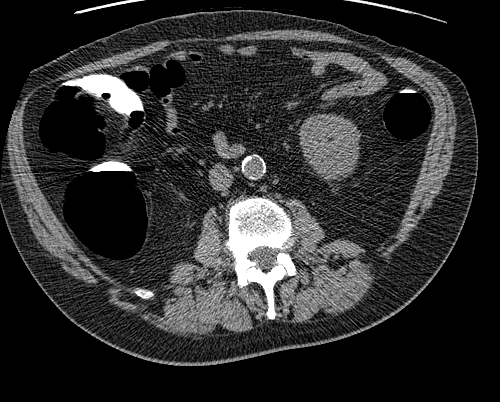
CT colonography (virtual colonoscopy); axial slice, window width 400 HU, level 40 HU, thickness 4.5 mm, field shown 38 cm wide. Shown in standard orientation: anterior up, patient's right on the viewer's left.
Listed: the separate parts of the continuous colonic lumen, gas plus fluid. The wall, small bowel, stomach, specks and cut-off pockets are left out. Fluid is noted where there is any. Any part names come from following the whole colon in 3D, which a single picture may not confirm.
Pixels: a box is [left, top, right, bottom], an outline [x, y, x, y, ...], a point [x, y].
Patient prone (face down): fluid settles along the front wall.
Height: about 4 cm above the top of the iliac crests. 3 separate pieces of colon lumen.
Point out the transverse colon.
On the patient's right, [42, 103, 103, 156], 2.9 cm wide.
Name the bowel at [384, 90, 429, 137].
Descending colon, 3.3 cm wide, about 5% fluid, contrast-tagged, about 320 HU, up to 4 mm deep, fluid at [400, 90, 416, 94].
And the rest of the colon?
Ascending colon, on the patient's right, [64, 162, 146, 258], 4.9 cm wide, about 5% fluid, tagged bright, near 1500 HU, up to 9 mm deep, fluid at [92, 162, 128, 173].
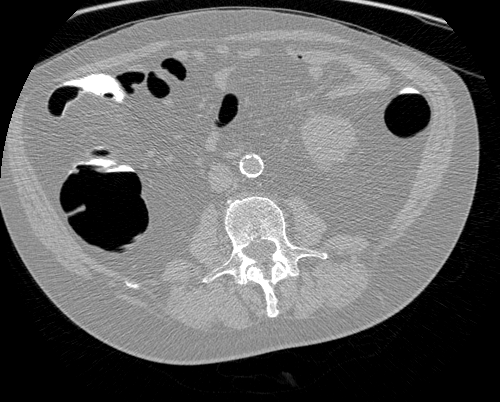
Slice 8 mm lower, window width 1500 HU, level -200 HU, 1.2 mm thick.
The open lumen of the colon shows in 2 places.
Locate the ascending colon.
On the patient's right, [60, 158, 147, 250], 4.5 cm wide, 5% of it is fluid, contrast-tagged, about 900 HU, fluid at [83, 158, 132, 173].
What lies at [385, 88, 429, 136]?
Descending colon, 3.1 cm wide, 5% of it is fluid, tagged (820 HU), up to 5 mm deep, fluid at [400, 88, 418, 94].
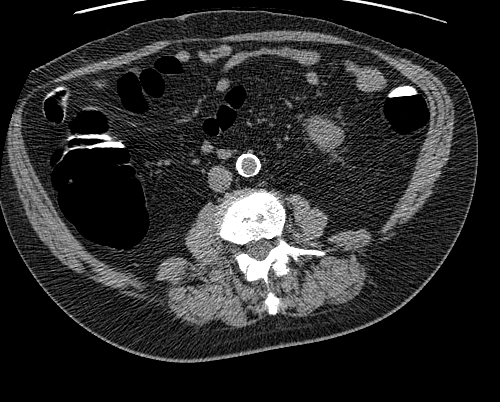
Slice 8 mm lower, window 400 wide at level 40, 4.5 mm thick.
Colon lumen: 3 pieces.
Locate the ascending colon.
On the patient's right, [53, 134, 147, 247], 4.3 cm wide, 5% of it is fluid, tagged (700 HU), up to 13 mm deep, fluid at [77, 134, 122, 150]; on the patient's right, [75, 115, 103, 132], 1.2 cm wide.
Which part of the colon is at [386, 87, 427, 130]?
Descending colon, 2.0 cm wide, fluid fills about 20%, tagged (1050 HU), up to 9 mm deep, fluid at [389, 87, 416, 98].